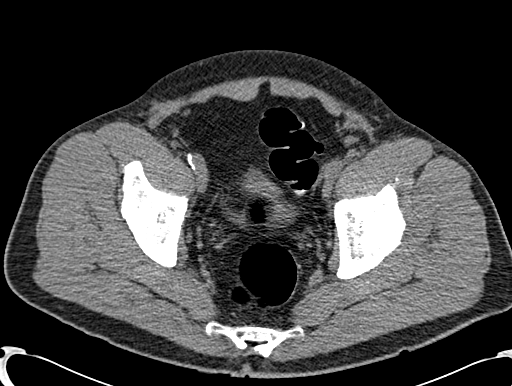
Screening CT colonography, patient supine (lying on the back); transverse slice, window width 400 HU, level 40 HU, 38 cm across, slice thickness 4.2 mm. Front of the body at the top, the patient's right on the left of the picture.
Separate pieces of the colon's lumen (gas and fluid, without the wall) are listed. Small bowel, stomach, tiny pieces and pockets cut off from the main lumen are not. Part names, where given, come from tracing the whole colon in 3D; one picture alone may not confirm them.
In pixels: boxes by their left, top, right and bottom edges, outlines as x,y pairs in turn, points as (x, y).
The slice lies about 12 cm below the top of the iliac crests. Colon lumen: 2 pieces.
1. Loop of colon, near the midline: (l=242, t=246, r=295, b=302); 3.4 cm wide; no fluid.
2. Loop of colon, near the midline: outline (275,110,290,113,300,124,298,127,287,129,287,135,303,131,321,146,321,151,314,148,308,156,293,160,297,165,310,160,314,162,315,176,307,187,296,187,300,182,297,177,280,178,271,166,270,158,274,151,291,149,290,144,269,144,260,132,261,122); 1.9 cm wide; gas-filled, no fluid.